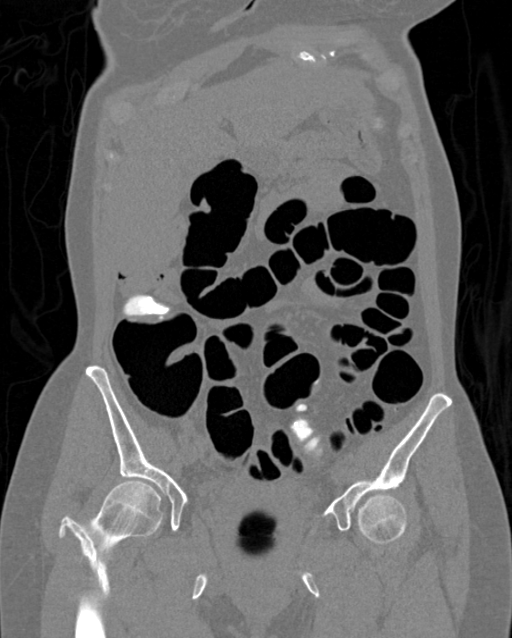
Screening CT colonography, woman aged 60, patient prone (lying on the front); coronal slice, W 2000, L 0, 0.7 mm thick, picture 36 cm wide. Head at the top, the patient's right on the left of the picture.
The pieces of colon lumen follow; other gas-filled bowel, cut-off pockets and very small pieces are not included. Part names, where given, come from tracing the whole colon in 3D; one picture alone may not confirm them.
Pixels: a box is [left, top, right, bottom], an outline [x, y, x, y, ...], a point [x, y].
Colon lumen: 13 pieces.
Cecum, on the patient's right, at [113, 313, 201, 416]: 3.6 cm wide, gas-filled, no fluid. Cecum, on the patient's right, at [124, 295, 169, 317]: 1.5 cm wide, fluid-filled, almost no gas, contrast-tagged, about 1130 HU. Transverse colon, near the midline, at [181, 267, 276, 318]: 2.5 cm wide, gas-filled, no fluid. Transverse colon near the hepatic flexure, near the midline, at [183, 160, 256, 267]: 3.2 cm wide, filled with gas. Rectum, near the midline, at [240, 515, 273, 550]: 1.7 cm wide, filled with gas. Sigmoid colon, near the midline, at [265, 353, 318, 408]: 2.5 cm wide, gas only. Transverse colon, near the midline, at [269, 250, 299, 284]: 1.8 cm wide, gas only. Sigmoid colon, near the midline, at [272, 431, 291, 464]: 1.2 cm wide, gas-filled, no fluid. Sigmoid colon, on the patient's left, at [291, 420, 312, 439]: 1.1 cm wide, filled with fluid, contrast-tagged, about 1030 HU. Transverse colon, on the patient's left, at [293, 223, 327, 262]: 2.1 cm wide, no fluid. Transverse colon, on the patient's left, at [328, 208, 415, 265]: 3.6 cm wide, no fluid. Sigmoid colon, on the patient's left, at outline [366, 402, 372, 402, 378, 405, 382, 411, 382, 416, 379, 420, 374, 420, 371, 418, 370, 428, 366, 432, 361, 433, 354, 424, 353, 414, 357, 410, 362, 410, 363, 405]: 1.2 cm wide, gas only. Junction of the sigmoid and descending colon, on the patient's left, at [373, 351, 422, 402]: 3.1 cm wide, gas only.